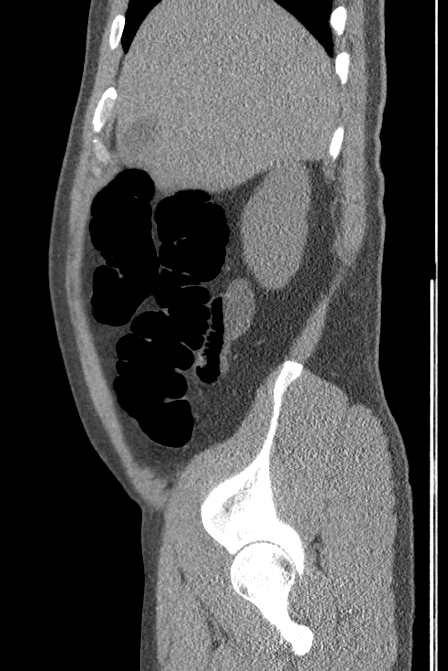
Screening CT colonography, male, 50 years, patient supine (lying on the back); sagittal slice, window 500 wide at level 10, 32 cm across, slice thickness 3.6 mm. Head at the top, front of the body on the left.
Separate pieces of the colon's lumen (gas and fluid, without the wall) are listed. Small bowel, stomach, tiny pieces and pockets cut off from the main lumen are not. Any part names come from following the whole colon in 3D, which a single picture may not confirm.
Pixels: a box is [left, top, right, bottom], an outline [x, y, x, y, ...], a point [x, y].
The plane lies 10 cm right of the midline. Colon lumen: 2 pieces.
| Part | Place | Width | Content |
| --- | --- | --- | --- |
| transverse colon running into the hepatic flexure | [91, 172, 157, 323] | 4.0 cm | no fluid |
| ascending colon near the cecum | outline [194, 193, 204, 196, 201, 205, 219, 207, 224, 220, 216, 223, 227, 227, 227, 235, 212, 277, 177, 271, 194, 283, 176, 287, 201, 288, 207, 298, 188, 303, 206, 310, 205, 327, 196, 332, 198, 346, 176, 341, 192, 358, 187, 367, 171, 369, 184, 380, 184, 391, 157, 401, 188, 407, 187, 438, 169, 445, 152, 438, 123, 403, 117, 382, 132, 379, 118, 370, 119, 362, 130, 362, 120, 357, 118, 343, 129, 334, 151, 343, 152, 337, 133, 329, 135, 321, 147, 313, 172, 316, 160, 296, 165, 274, 175, 270, 163, 264, 162, 249, 177, 247, 189, 235, 162, 240, 156, 214, 166, 200] | 3.1 cm | gas-filled, no fluid |